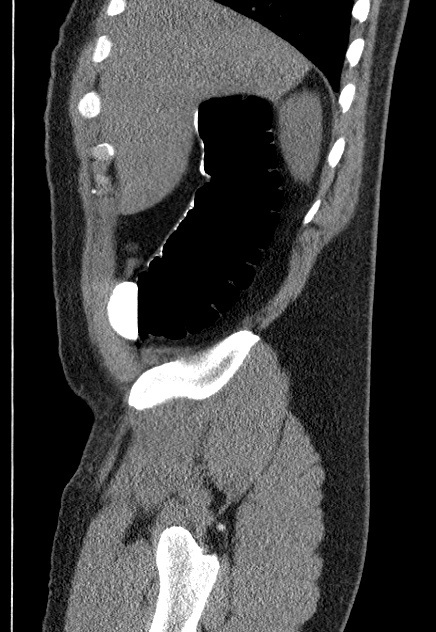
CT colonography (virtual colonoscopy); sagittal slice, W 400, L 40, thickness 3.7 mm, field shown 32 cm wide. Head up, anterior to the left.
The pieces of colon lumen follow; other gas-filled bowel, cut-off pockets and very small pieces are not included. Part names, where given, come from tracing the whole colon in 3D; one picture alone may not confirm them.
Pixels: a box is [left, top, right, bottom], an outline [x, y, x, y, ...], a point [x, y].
Position: prone (face down), as the fluid layers on the anterior side.
The plane lies 10 cm right of the midline. One piece of colon lumen.
Hepatic flexure running into the ascending colon at outline [249, 98, 268, 106, 269, 127, 262, 130, 270, 134, 266, 144, 273, 148, 275, 165, 265, 171, 276, 172, 281, 203, 278, 210, 267, 210, 277, 216, 267, 243, 255, 247, 258, 259, 242, 261, 252, 270, 247, 284, 239, 287, 227, 277, 237, 291, 233, 300, 224, 309, 210, 301, 215, 317, 194, 332, 183, 323, 184, 333, 175, 338, 151, 331, 122, 334, 109, 314, 115, 287, 152, 275, 151, 263, 163, 259, 165, 245, 196, 209, 198, 191, 215, 179, 200, 170, 206, 158, 202, 106]: 5.5 cm wide, about 5% fluid, tagged bright, near 800 HU, up to 24 mm deep, fluid at [200, 163, 208, 174] and [109, 283, 140, 334].